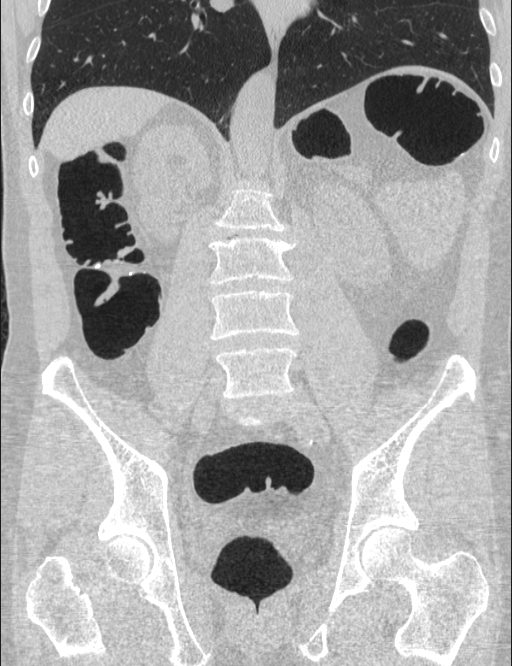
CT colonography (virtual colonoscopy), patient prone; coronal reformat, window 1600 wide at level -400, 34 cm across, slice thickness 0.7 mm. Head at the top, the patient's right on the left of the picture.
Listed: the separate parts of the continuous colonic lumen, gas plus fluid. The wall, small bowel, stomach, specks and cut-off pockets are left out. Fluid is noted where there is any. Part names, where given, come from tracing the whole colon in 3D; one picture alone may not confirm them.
In pixels: boxes by their left, top, right and bottom edges, outlines as x,y pairs in turn, points as (x, y).
The open lumen of the colon shows in 8 places.
1. Right colic (hepatic) flexure running into the ascending colon, on the patient's right: (l=58, t=152, r=134, b=264); 2.8 cm wide.
2. Ascending colon, on the patient's right: (l=75, t=270, r=159, b=358); 3.3 cm wide.
3. Right colic (hepatic) flexure, on the patient's right: (l=104, t=143, r=124, b=159); 0.9 cm wide.
4. Ascending colon, on the patient's right: (l=125, t=249, r=143, b=262); 0.8 cm wide.
5. Sigmoid colon near the rectum, across the midline: (l=194, t=442, r=312, b=502); 3.0 cm wide.
6. Rectum, near the midline: outline (244,537,248,541,249,538,257,538,271,544,276,557,285,562,281,566,286,570,288,566,291,573,289,579,283,579,288,582,284,586,275,587,272,593,259,598,257,607,248,594,228,589,227,584,224,587,212,577,222,550); 3.6 cm wide.
7. Descending colon near the left colic (splenic) flexure, on the patient's left: (l=365, t=76, r=482, b=164); 4.6 cm wide.
8. Descending colon near the sigmoid colon, on the patient's left: (l=390, t=320, r=427, b=358); 1.9 cm wide.